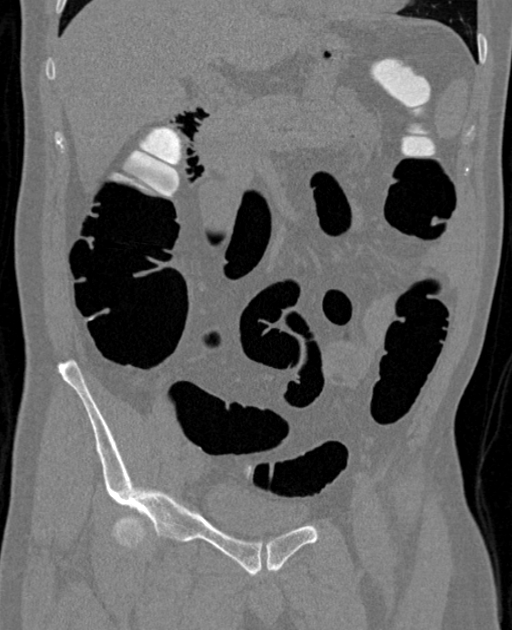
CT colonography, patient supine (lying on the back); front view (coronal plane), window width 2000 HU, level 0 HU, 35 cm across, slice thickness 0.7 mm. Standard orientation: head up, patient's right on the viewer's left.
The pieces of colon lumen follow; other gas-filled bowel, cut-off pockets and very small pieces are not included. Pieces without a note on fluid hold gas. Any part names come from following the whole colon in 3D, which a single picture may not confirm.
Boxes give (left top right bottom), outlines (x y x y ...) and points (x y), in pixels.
Colon lumen: 7 pieces.
1. Stretch from the ascending colon to the cecum, on the patient's right: outline (160 127 179 139 180 156 172 166 177 187 170 195 128 187 171 202 179 227 172 247 161 249 169 259 145 255 156 266 131 275 177 271 187 309 173 351 143 368 109 359 97 347 88 322 111 309 82 314 74 284 87 277 76 279 70 254 79 239 94 248 95 237 82 230 88 216 99 216 92 211 101 204 95 197 113 173 125 172 132 152 143 152 140 144); 5.1 cm wide; 15% of it is fluid, contrast-tagged, about 690 HU, fluid at (110 127 180 194).
2. Sigmoid colon, near the midline: outline (181 381 192 383 221 400 226 411 234 402 243 408 268 409 286 422 287 433 279 443 264 450 206 452 186 436 178 419 176 402 169 392); 3.1 cm wide.
3. Sigmoid colon, on the patient's left: outline (329 441 339 442 345 447 346 463 318 492 303 496 279 495 269 487 265 489 254 482 255 468 258 465 268 465 269 484 274 476 276 462 303 457); 2.6 cm wide.
4. Descending colon running into the splenic flexure, on the patient's left: outline (385 59 397 60 403 66 411 68 416 76 420 76 426 81 429 86 429 96 426 102 417 106 406 105 377 82 371 73 372 66); 2.2 cm wide; fluid-filled, almost no gas, tagged (640 HU).
5. Sigmoid-descending junction, on the patient's left: outline (424 281 437 284 435 292 425 297 439 301 446 309 447 326 441 327 446 333 444 339 438 340 442 344 440 351 408 410 390 423 379 423 372 415 371 403 374 387 381 379 380 362 388 353 386 334 393 322 406 320 396 312 399 298); 3.5 cm wide.
6. Descending colon, on the patient's left: (384 159 455 238); 3.6 cm wide.
7. Descending colon, on the patient's left: (402 137 434 156); 1.3 cm wide; filled with fluid, tagged bright, near 660 HU.